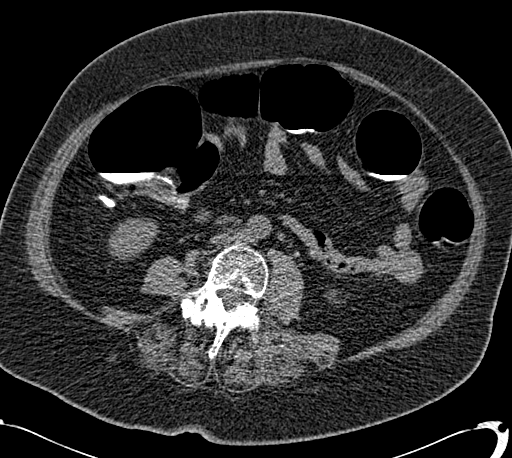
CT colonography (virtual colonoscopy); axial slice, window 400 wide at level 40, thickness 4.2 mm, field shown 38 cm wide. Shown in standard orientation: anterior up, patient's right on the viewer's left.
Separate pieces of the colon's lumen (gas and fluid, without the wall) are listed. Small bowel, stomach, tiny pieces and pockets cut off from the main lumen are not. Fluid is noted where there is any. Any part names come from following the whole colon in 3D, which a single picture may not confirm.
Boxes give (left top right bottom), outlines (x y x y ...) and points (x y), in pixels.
Patient supine (face up): fluid settles along the back wall.
The slice lies about 1 cm above the iliac crests. Colon lumen: 5 pieces.
Colonic loop, on the patient's right, at outline (158 87 181 89 198 108 200 134 185 159 205 144 212 145 217 153 208 177 187 189 180 189 185 159 159 164 145 176 116 182 100 174 90 155 91 138 102 122 133 97): 5.7 cm wide, about 5% fluid, tagged bright, near 840 HU, up to 10 mm deep, fluid at (100 169 152 182). Colonic loop, near the midline, at (203 76 257 115): 2.5 cm wide. Colonic loop, on the patient's left, at (262 66 351 132): 4.6 cm wide, a little fluid, contrast-tagged, about 440 HU, up to 5 mm deep, fluid at (293 126 315 132). Colonic loop, on the patient's left, at (358 112 419 179): 4.0 cm wide, fluid fills about 5%, tagged (780 HU), up to 6 mm deep, fluid at (373 172 406 179). Colonic loop, on the patient's left, at (421 189 471 239): 3.2 cm wide.